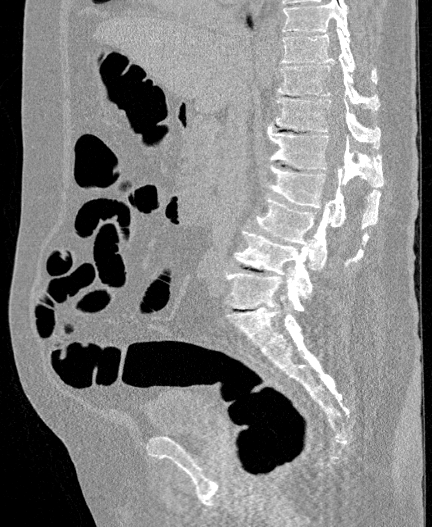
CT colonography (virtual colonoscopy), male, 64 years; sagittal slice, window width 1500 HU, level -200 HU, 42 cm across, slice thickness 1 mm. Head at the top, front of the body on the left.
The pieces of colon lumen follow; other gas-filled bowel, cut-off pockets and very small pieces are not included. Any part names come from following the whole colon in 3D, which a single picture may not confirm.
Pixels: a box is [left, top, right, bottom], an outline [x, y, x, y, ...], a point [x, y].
Patient supine (face up): fluid settles along the posterior wall.
The plane lies in the midline. Colon lumen: 4 pieces.
Colonic loop at [52, 343, 120, 387]: 3.1 cm wide, no fluid. Colonic loop at [74, 134, 118, 187]: 3.7 cm wide, filled with gas. Colonic loop at outline [113, 52, 126, 57, 127, 64, 121, 76, 131, 66, 139, 66, 145, 73, 141, 81, 151, 80, 151, 85, 161, 89, 164, 95, 166, 115, 155, 124, 164, 125, 167, 131, 152, 144, 144, 142, 143, 134, 135, 132, 126, 111, 109, 98, 100, 67]: 3.9 cm wide, filled with gas. Colonic loop at outline [162, 341, 190, 343, 239, 361, 261, 381, 249, 392, 272, 388, 280, 393, 302, 417, 303, 427, 312, 430, 313, 441, 302, 446, 291, 460, 269, 471, 248, 471, 242, 466, 237, 440, 249, 425, 234, 423, 228, 410, 236, 400, 226, 401, 222, 397, 223, 384, 219, 380, 141, 387, 122, 379, 130, 345]: 5.5 cm wide, a little fluid, not tagged, about 100 HU, up to 12 mm deep, fluid at [302, 427, 313, 446].